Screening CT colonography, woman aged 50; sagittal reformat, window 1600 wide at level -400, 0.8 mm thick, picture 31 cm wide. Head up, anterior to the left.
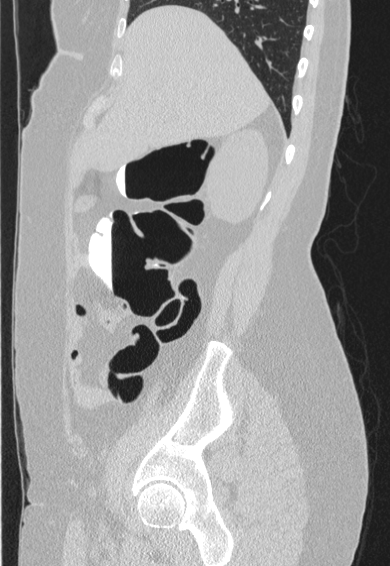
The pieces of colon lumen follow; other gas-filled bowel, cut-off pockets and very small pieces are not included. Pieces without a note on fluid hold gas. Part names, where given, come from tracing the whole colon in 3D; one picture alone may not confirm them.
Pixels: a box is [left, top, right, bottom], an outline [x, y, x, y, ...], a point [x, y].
Position: prone (face down), as the fluid layers on the front side.
The plane lies 6 cm right of the midline. The open lumen of the colon shows in 3 places.
1. Cecum near the ascending colon: outline [115, 211, 126, 214, 133, 232, 140, 238, 145, 236, 133, 216, 161, 211, 190, 240, 188, 250, 174, 262, 155, 255, 144, 259, 145, 270, 167, 271, 166, 279, 173, 292, 151, 315, 134, 313, 128, 301, 110, 290, 89, 263, 91, 236, 100, 220]; 4.5 cm wide; about 20% fluid, tagged bright, near 740 HU, up to 21 mm deep, fluid at [88, 213, 114, 290].
2. Transverse colon running into the right colic (hepatic) flexure: [116, 140, 213, 200]; 4.0 cm wide; 5% of it is fluid, contrast-tagged, about 860 HU, up to 9 mm deep, fluid at [116, 166, 126, 195].
3. Ascending colon near the right colic (hepatic) flexure: outline [193, 200, 200, 201, 202, 204, 203, 216, 199, 223, 197, 224, 189, 222, 181, 216, 168, 210, 164, 206, 169, 204, 186, 203]; 1.6 cm wide.